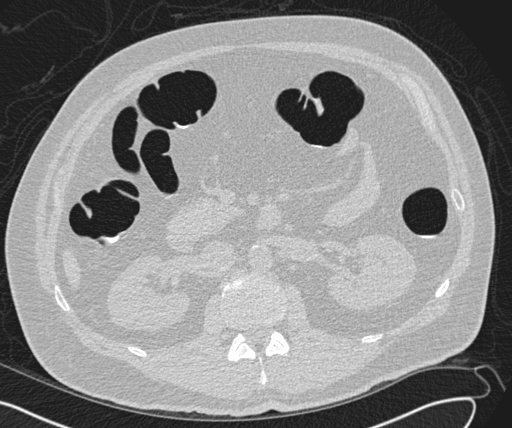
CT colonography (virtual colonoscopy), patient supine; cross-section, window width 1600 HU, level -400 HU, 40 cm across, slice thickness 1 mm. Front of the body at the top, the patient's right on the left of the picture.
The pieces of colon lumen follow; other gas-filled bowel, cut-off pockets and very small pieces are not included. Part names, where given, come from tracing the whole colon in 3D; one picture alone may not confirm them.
Pixels: a box is [left, top, right, bottom], an outline [x, y, x, y, ...], a point [x, y].
Level: about 11 cm above the top of the iliac crests. Colon lumen: 4 pieces.
1. Ascending colon near the right colic (hepatic) flexure, on the patient's right: outline [119, 180, 132, 184, 137, 191, 136, 196, 121, 188, 114, 188, 121, 195, 138, 203, 138, 211, 133, 215, 131, 223, 121, 230, 118, 238, 112, 242, 104, 239, 102, 234, 94, 238, 75, 232, 69, 219, 72, 208, 79, 204, 90, 219, 93, 215, 92, 209, 84, 203, 82, 197, 91, 191, 99, 193, 104, 186]; 3.1 cm wide; 5% of it is fluid, tagged bright, near 590 HU, fluid at [103, 232, 120, 242].
2. Transverse colon near the right colic (hepatic) flexure, on the patient's right: [138, 70, 215, 128]; 3.4 cm wide; gas, with bright residue at its wall.
3. Transverse colon, on the patient's left: outline [325, 72, 347, 77, 363, 96, 361, 108, 348, 120, 345, 132, 330, 145, 306, 141, 277, 108, 279, 95, 285, 90, 295, 89, 300, 93, 298, 103, 305, 97, 302, 109, 307, 107, 309, 100, 316, 115, 321, 116, 325, 108, 321, 97, 312, 94, 310, 85, 315, 77]; 3.0 cm wide; gas-filled, no fluid.
4. Descending colon near the left colic (splenic) flexure, on the patient's left: [403, 188, 446, 234]; 3.4 cm wide; gas, with bright residue at its wall.